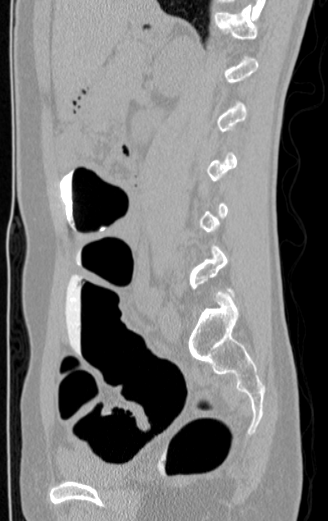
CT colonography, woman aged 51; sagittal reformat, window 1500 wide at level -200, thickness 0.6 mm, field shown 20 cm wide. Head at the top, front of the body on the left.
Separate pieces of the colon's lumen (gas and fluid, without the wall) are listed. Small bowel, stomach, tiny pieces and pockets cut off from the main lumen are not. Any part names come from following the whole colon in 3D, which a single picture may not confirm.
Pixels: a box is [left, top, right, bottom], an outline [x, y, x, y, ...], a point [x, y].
Patient prone (lying on the front): fluid settles along the anterior wall.
The plane lies 2 cm left of the midline. Colon lumen: 6 pieces.
| Part | Place | Width | Content |
| --- | --- | --- | --- |
| sigmoid colon | [59, 370, 97, 418] | 2.0 cm | filled with gas |
| transverse colon | [60, 168, 127, 231] | 3.1 cm | 20% of it is fluid, tagged bright, near 1310 HU, up to 11 mm deep, fluid at [60, 170, 77, 229] |
| sigmoid colon | [61, 357, 78, 372] | 0.8 cm | gas only |
| sigmoid colon | outline [77, 275, 114, 292, 121, 322, 142, 338, 152, 355, 175, 365, 184, 380, 186, 395, 181, 410, 127, 461, 102, 459, 73, 429, 100, 403, 100, 416, 112, 415, 114, 408, 121, 408, 124, 413, 131, 413, 129, 416, 139, 430, 146, 433, 151, 429, 144, 407, 122, 395, 123, 384, 106, 382, 101, 371, 71, 345, 66, 297, 68, 284] | 3.4 cm | fluid fills about 10%, contrast-tagged, about 440 HU, up to 13 mm deep, fluid at [65, 275, 85, 354] |
| sigmoid colon | [76, 238, 132, 284] | 2.5 cm | fluid fills about 5%, tagged (370 HU), up to 5 mm deep, fluid at [76, 250, 83, 268] |
| rectum | [166, 419, 230, 474] | 3.2 cm | gas-filled; some tagged residue lies along the wall |